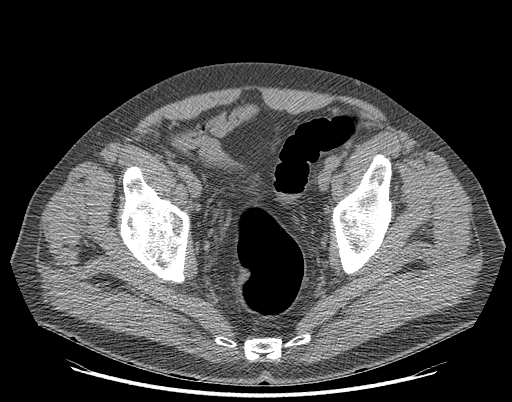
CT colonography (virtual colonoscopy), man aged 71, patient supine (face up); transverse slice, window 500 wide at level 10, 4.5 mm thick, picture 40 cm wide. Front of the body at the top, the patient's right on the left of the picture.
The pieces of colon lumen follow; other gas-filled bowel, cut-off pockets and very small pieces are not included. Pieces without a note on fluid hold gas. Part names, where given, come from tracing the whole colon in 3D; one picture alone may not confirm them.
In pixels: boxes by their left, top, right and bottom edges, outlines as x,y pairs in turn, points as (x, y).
The slice lies about 13 cm below the iliac crests. The open lumen of the colon shows in 2 places.
1. Rectum near the sigmoid colon, near the midline: (l=239, t=211, r=302, b=313); 3.8 cm wide.
2. Sigmoid colon, on the patient's left: outline (324,119,328,122,346,119,352,127,338,144,325,150,319,149,315,160,304,160,308,171,306,182,300,190,278,190,275,186,277,166,283,162,280,154,287,140,296,134,300,126); 2.3 cm wide.